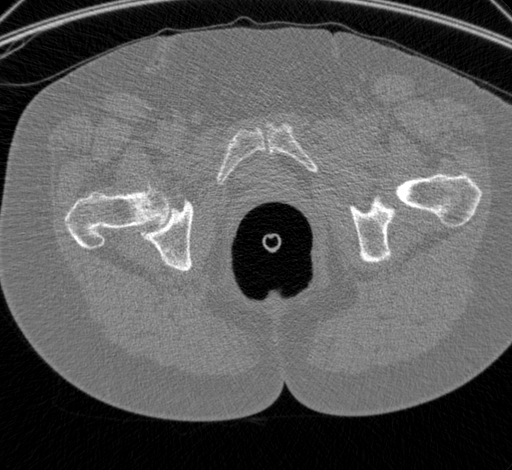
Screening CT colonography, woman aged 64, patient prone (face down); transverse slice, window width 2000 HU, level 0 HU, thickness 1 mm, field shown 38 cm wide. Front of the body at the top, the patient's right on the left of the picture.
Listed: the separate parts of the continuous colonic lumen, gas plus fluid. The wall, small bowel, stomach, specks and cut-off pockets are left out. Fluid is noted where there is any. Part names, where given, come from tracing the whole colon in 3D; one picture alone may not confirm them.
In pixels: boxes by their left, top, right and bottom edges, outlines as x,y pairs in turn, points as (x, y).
Height: about 14 cm below the iliac crests. One piece of colon lumen.
Rectum, near the midline, at (l=232, t=203, r=311, b=298) (less an island that is not lumen, at outline (270,231,277,232,282,238,282,244,280,248,276,253,273,254,268,253,261,246,262,245,260,242,262,235)): 3.1 cm wide.
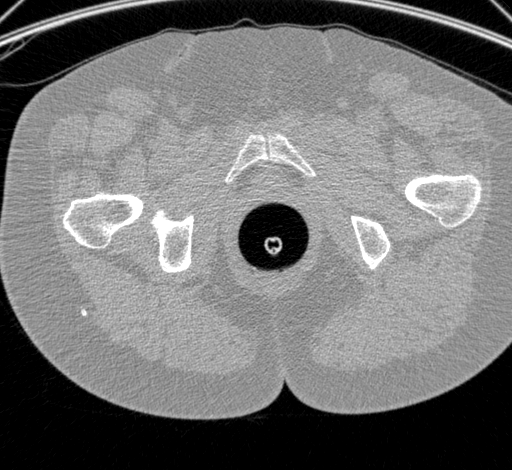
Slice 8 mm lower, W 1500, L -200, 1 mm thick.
One piece of colon lumen.
Rectum, near the midline, at (l=239, t=204, r=307, b=268) (less an island that is not lumen, at outline (270,235,277,235,282,239,283,242,282,250,279,253,279,255,274,258,268,256,269,255,266,253,262,245,265,237)): 2.3 cm wide.
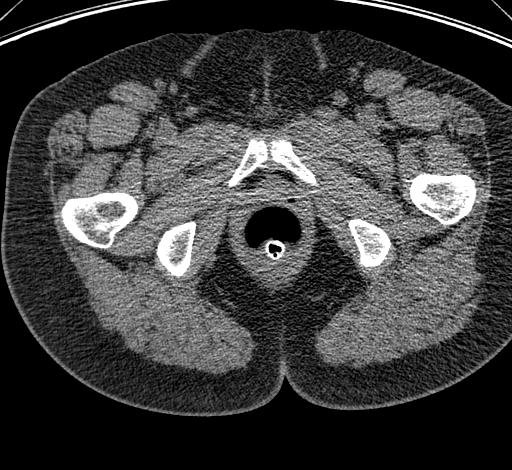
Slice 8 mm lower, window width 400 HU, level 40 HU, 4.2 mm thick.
One piece of colon lumen.
Rectum at (l=248, t=209, r=296, b=240): 1.8 cm wide.